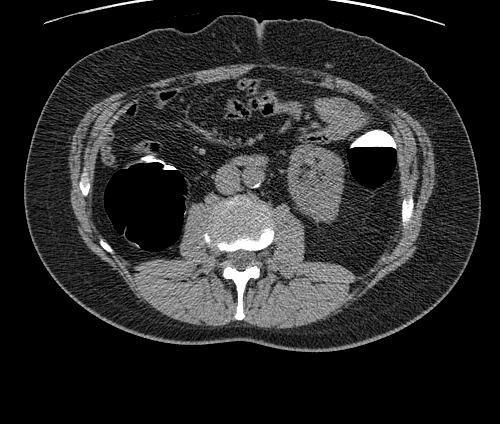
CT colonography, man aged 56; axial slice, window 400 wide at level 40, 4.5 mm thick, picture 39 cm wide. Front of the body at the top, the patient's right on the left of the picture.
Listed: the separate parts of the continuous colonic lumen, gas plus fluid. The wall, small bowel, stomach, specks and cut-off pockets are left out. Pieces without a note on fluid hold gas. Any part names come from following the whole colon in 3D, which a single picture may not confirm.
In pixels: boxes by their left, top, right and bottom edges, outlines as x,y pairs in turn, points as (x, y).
The fluid lies against the anterior wall of the bowel, so the patient is prone (face down).
Level: about 6 cm above the iliac crests. 2 separate pieces of colon lumen.
| Part | Side | Place | Width | Content |
| --- | --- | --- | --- | --- |
| ascending colon | on the patient's right | (l=105, t=159, r=185, b=250) | 4.8 cm | a little fluid, tagged (310 HU), up to 5 mm deep, fluid at (l=142, t=159, r=158, b=165) and (l=163, t=165, r=174, b=170) |
| descending colon | on the patient's left | (l=350, t=130, r=395, b=185) | 3.2 cm | fluid fills about 30%, contrast-tagged, about 780 HU, up to 16 mm deep, fluid at (l=352, t=130, r=395, b=149) |